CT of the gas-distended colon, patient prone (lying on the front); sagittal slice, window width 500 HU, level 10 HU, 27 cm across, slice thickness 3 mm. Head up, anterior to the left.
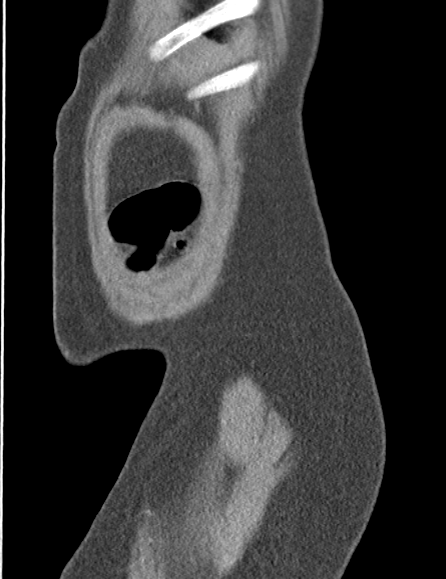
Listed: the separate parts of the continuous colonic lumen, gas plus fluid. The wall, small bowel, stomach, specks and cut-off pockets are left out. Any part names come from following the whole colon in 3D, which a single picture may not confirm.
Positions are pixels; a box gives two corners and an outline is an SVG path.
The plane lies 12 cm right of the midline. The open lumen of the colon shows in 2 places.
Transverse colon at x1=111 y1=184 x2=196 y2=242: 2.9 cm wide, gas only. Transverse colon at x1=133 y1=252 x2=151 y2=267: 0.9 cm wide, gas-filled, no fluid.